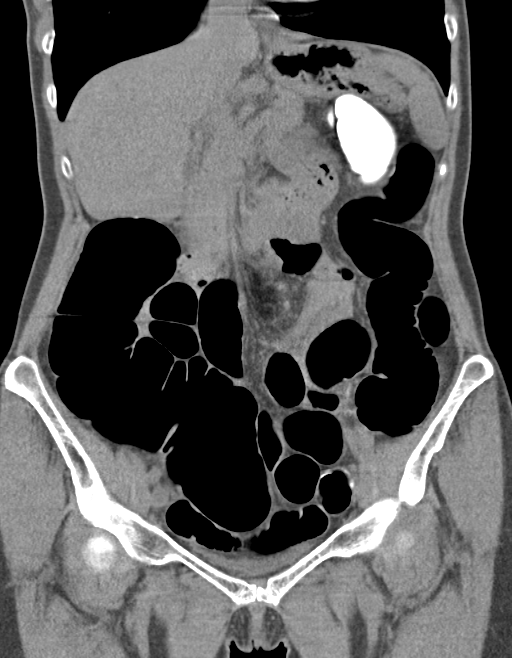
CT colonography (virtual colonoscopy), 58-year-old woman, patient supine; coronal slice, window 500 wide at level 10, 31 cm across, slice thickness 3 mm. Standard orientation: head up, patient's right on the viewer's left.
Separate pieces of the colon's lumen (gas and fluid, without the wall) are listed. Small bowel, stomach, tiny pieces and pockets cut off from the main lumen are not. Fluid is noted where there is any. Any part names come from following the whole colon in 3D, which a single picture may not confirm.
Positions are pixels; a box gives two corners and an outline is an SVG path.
The open lumen of the colon shows in 6 places.
Colonic loop, on the patient's right, at outline M116 219L157 223L177 244L171 275L142 299L132 317L120 318L135 326L134 337L121 348L129 351L126 360L133 359L139 341L150 339L172 359L160 394L177 362L184 365L186 385L190 361L200 359L203 380L215 370L253 399L254 446L268 507L249 528L233 530L204 513L171 472L169 458L178 443L168 444L181 418L151 448L104 434L61 396L63 374L50 359L56 319L105 315L59 309L91 232Z: 5.0 cm wide. Colonic loop, on the patient's left, at x1=309 y1=322 x2=367 y2=384: 3.0 cm wide. Colonic loop, on the patient's left, at x1=321 y1=474 x2=349 y2=511: 1.4 cm wide. Colonic loop, on the patient's left, at x1=333 y1=96 x2=394 y2=183: 3.1 cm wide, fluid-filled, almost no gas, contrast-tagged, about 1100 HU. Colonic loop, on the patient's left, at outline M408 147L422 148L432 162L429 183L420 203L401 218L386 220L373 216L365 220L410 232L429 253L430 275L424 280L425 287L417 290L418 300L410 305V327L422 343L421 350L430 352L437 379L433 400L419 421L410 423L404 431L390 432L371 428L362 421L356 397L367 378L391 380L385 372L374 371L380 343L368 302L374 282L390 276L392 271L387 268L372 276L358 266L342 239L340 215L351 202H390L387 190L400 156Z: 3.0 cm wide. Colonic loop, on the patient's left, at x1=419 y1=299 x2=447 y2=343: 1.7 cm wide.